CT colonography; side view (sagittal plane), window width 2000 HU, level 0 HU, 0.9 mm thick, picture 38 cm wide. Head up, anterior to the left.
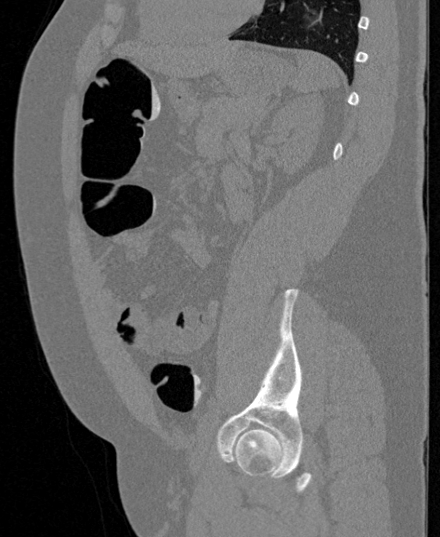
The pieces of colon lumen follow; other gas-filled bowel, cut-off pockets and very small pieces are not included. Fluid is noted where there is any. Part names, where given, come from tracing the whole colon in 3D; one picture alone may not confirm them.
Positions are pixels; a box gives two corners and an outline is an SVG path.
Position: supine (lying on the back), as the fluid layers on the posterior side.
The plane lies 5 cm left of the midline. Colon lumen: 3 pieces.
1. Transverse colon: x1=81 y1=181 x2=156 y2=235; 3.4 cm wide; a little fluid, contrast-tagged, about 260 HU, up to 4 mm deep, fluid at x1=152 y1=196 x2=156 y2=211.
2. Transverse colon: x1=82 y1=59 x2=160 y2=179; 4.8 cm wide; fluid fills about 5%, tagged (420 HU), up to 10 mm deep, fluid at x1=149 y1=81 x2=160 y2=119.
3. Sigmoid colon near the descending colon: x1=151 y1=364 x2=202 y2=411; 3.1 cm wide; about 15% fluid, tagged bright, near 430 HU, up to 11 mm deep, fluid at x1=190 y1=372 x2=202 y2=407.